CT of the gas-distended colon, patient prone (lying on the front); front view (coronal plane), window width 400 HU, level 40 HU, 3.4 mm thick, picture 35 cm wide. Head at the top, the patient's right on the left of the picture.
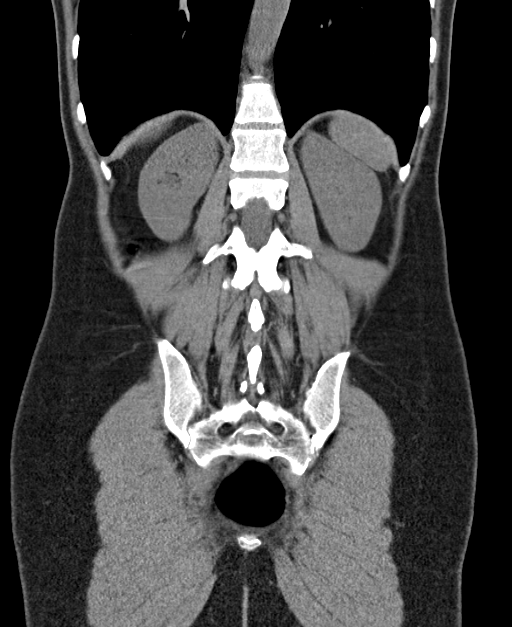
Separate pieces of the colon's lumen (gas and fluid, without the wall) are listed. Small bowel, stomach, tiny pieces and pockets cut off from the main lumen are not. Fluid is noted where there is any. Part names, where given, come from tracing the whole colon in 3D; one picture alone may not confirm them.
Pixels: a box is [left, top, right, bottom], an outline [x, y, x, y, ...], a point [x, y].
One piece of colon lumen.
1. Rectum, near the midline: [220, 468, 280, 522]; 3.4 cm wide.